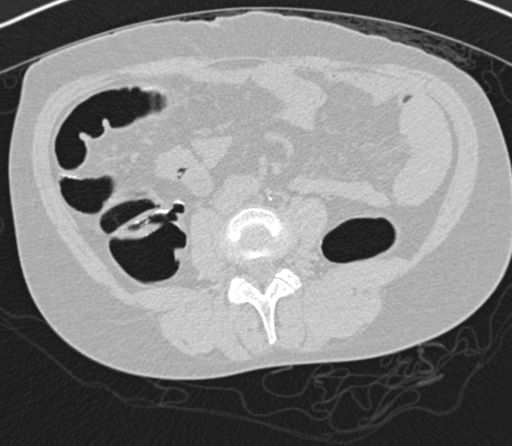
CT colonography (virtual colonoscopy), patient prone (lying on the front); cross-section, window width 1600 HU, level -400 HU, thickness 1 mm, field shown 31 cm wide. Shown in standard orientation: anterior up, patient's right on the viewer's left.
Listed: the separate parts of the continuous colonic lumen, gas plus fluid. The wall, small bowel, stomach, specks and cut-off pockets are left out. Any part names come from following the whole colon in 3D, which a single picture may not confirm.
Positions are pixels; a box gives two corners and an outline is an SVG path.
Level: about 2 cm above the top of the iliac crests. The open lumen of the colon shows in 5 places.
1. Transverse colon, on the patient's right: outline M134 88L149 95L150 108L119 126H112L103 117V130L97 136L80 131L77 135L85 148L82 161L74 167H63L56 153V139L71 113L80 104L102 92L130 91Z; 2.1 cm wide; gas-filled, no fluid.
2. Transverse colon, on the patient's right: x1=60 y1=178 x2=111 y2=212; 1.9 cm wide; filled with gas.
3. Upper cecum or lowest ascending colon, on the patient's right: outline M140 200H145L146 202L149 201L154 206L141 211L109 232L103 229L101 225L102 218L111 209L124 203L137 202Z; 1.1 cm wide; filled with gas.
4. Ascending colon near the cecum, on the patient's right: outline M175 205H181L182 211H176V218L168 221L185 236L184 245L175 246L172 250L177 268L170 276L157 280L143 281L132 276L113 255L111 240H139L147 237L163 225L161 221H152L150 217H165Z; 2.6 cm wide; gas, with bright residue at its wall.
5. Descending colon, on the patient's left: x1=322 y1=218 x2=394 y2=262; 2.4 cm wide; filled with gas.